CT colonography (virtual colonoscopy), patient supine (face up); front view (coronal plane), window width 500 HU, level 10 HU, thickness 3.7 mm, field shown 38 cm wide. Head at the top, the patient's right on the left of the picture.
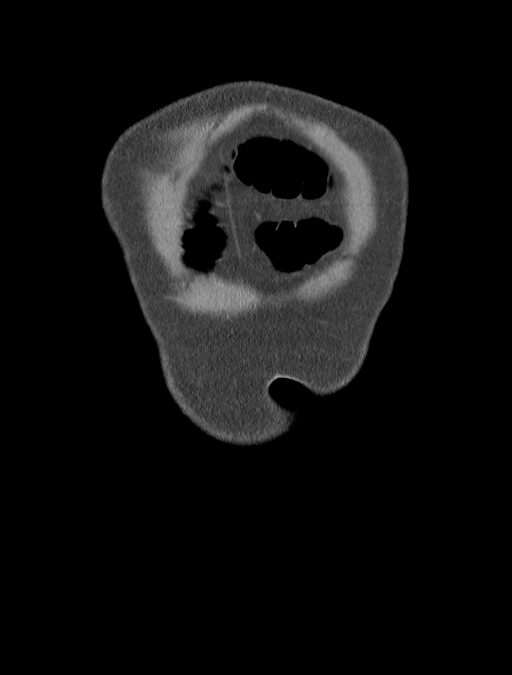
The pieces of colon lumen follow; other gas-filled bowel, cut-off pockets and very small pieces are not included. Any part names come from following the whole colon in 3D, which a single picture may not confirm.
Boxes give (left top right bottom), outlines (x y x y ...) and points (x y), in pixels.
The open lumen of the colon shows in 3 places.
Transverse colon, on the patient's right, at outline (204 229 206 231 208 230 209 233 211 231 214 234 214 237 216 237 216 241 214 242 214 246 209 249 211 256 209 258 206 258 205 260 204 258 202 260 200 257 198 258 197 253 195 256 196 258 194 257 193 252 189 248 191 244 189 240 192 236 196 235 199 239 200 235 201 237 202 236): 1.2 cm wide, no fluid. Transverse colon, on the patient's left, at (236 143 324 196): 2.7 cm wide, gas only. Sigmoid colon, on the patient's left, at (258 223 337 266): 2.8 cm wide, no fluid.